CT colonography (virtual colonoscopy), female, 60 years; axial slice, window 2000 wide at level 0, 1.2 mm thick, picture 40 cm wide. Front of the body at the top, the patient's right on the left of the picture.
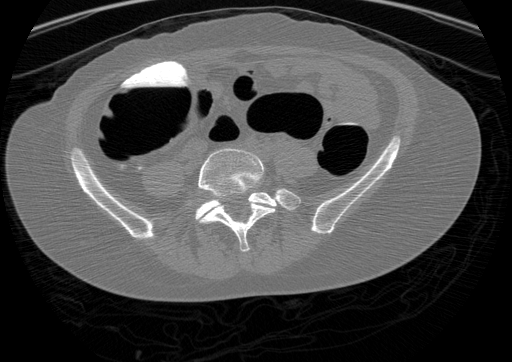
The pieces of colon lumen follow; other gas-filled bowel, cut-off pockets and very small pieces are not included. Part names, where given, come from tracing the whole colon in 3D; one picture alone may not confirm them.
In pixels: boxes by their left, top, right and bottom edges, outlines as x,y pairs in turn, points as (x, y).
Patient prone (lying on the front): fluid settles along the front wall.
Level: about 1 cm below the top of the iliac crests. The open lumen of the colon shows in 4 places.
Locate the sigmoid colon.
On the patient's left, (l=247, t=93, r=322, b=138), 3.4 cm wide, gas only.
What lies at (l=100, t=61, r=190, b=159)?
Cecum near the ascending colon, 5.3 cm wide, fluid fills about 20%, contrast-tagged, about 1180 HU, up to 26 mm deep, fluid at (l=120, t=61, r=186, b=93).
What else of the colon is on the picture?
Cecum, on the patient's right, (l=199, t=91, r=211, b=115), 0.9 cm wide, filled with gas.
Junction of the sigmoid and descending colon, on the patient's left, (l=317, t=126, r=367, b=174), 3.2 cm wide, gas, with bright residue at its wall.